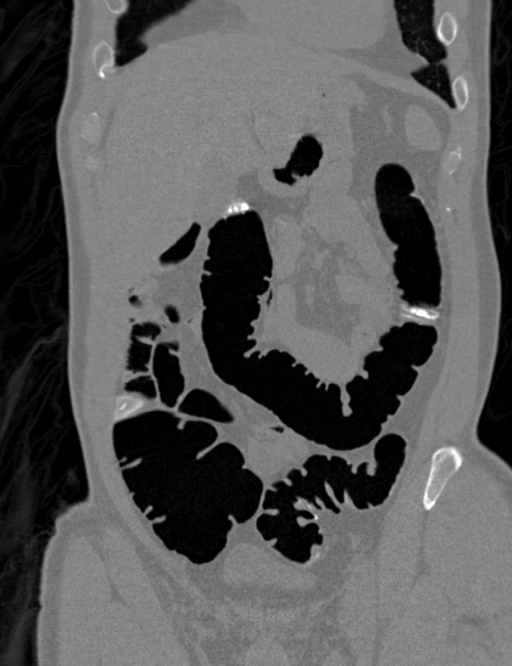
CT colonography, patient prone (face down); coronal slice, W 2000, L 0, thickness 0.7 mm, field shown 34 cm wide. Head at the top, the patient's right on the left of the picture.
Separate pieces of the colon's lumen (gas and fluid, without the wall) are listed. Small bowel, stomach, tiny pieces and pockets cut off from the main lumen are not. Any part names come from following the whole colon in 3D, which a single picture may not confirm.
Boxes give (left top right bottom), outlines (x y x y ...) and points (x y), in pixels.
5 separate pieces of colon lumen.
1. Cecum, on the patient's right: outline (153 411 178 418 179 430 187 422 211 425 216 437 195 458 202 458 226 442 242 456 240 467 261 482 254 512 244 522 238 522 231 513 227 515 231 525 224 546 207 562 193 562 165 545 153 525 162 523 166 515 148 518 153 506 142 511 133 498 135 492 123 477 123 470 136 467 143 458 136 457 120 466 127 457 117 457 114 427); 4.8 cm wide; filled with gas.
2. Transverse colon, across the midline: outline (247 211 261 222 271 268 270 276 262 277 267 288 255 295 259 310 246 335 255 342 243 352 245 359 256 351 259 360 272 350 286 352 294 360 291 367 302 365 305 376 318 379 317 389 338 386 341 413 348 417 353 410 347 384 369 377 365 360 384 349 381 338 408 322 433 327 430 354 422 364 410 365 416 372 410 388 395 395 395 411 367 443 351 449 317 443 215 372 203 338 207 306 200 286 202 276 212 274 204 268 209 232 220 220); 3.9 cm wide; gas only.
3. Transverse colon, on the patient's right: (225 201 249 213); 0.7 cm wide; filled with fluid, contrast-tagged, about 730 HU.
4. Sigmoid colon near the descending colon, on the patient's left: outline (390 434 404 441 403 458 381 502 359 508 345 486 340 502 325 479 324 490 338 512 317 495 320 508 300 495 291 502 313 517 299 514 295 522 315 524 321 536 308 558 287 557 275 547 276 536 265 539 257 520 280 512 263 507 266 492 278 490 275 484 292 486 292 470 306 476 304 464 313 456 341 458 352 474 365 463 365 473 374 476 376 444); 2.1 cm wide; gas, with bright residue at its wall.
5. Transverse colon near the splenic flexure, on the patient's left: outline (387 164 397 164 406 171 414 187 408 196 419 199 432 227 440 270 439 303 434 319 420 321 402 315 407 313 403 306 409 303 402 298 404 290 398 286 400 281 394 270 399 244 387 234 375 195 377 175); 2.9 cm wide; about 10% fluid, contrast-tagged, about 400 HU, fluid at (402 303 438 321).